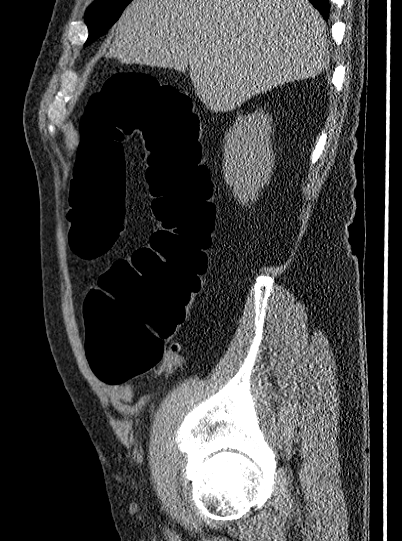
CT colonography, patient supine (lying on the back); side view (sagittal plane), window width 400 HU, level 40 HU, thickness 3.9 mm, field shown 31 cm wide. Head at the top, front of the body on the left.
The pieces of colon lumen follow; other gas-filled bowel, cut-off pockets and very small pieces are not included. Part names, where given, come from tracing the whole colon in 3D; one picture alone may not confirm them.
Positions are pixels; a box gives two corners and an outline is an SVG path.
The plane lies 10 cm right of the midline. Colon lumen: one piece.
Stretch from the transverse colon to the cecum at outline M122 74L150 77L189 98L197 120L195 165L208 176L210 192L203 201L213 207V216L207 243L197 250L205 256L204 269L193 274L198 289L189 291L183 319L165 336L141 320L162 345L159 359L109 382L87 357L88 295L97 291L118 301L99 283L116 262H126L143 278L134 253L145 248L166 264L152 236L184 235L175 231L179 224L164 225L153 209V202L167 195L152 194L147 171L155 151L147 148L144 130L136 126L127 133L112 124L121 133L110 138L121 145V226L101 253L85 256L72 248L74 224L67 216L74 209L71 181L83 118L91 98Z: 5.0 cm wide, gas-filled, no fluid.